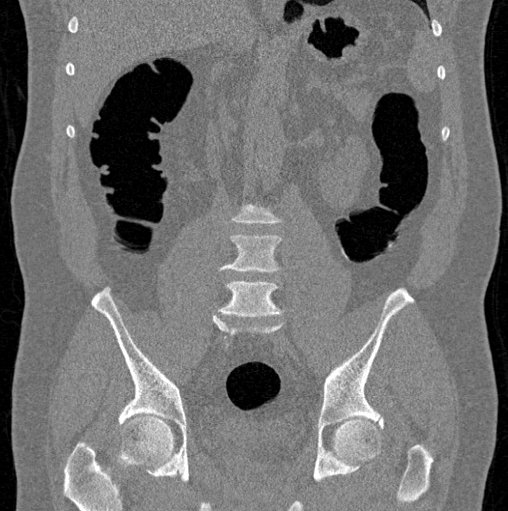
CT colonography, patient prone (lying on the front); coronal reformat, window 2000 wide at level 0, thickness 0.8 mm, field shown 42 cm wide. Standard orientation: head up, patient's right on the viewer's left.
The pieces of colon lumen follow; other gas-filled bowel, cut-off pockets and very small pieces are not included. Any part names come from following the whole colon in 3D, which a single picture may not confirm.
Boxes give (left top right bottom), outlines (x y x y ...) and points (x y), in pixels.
Colon lumen: 4 pieces.
| Part | Side | Place | Width | Content |
| --- | --- | --- | --- | --- |
| right colic (hepatic) flexure running into the ascending colon | on the patient's right | outline (163 58 182 65 192 81 170 121 161 123 154 116 149 118 159 130 147 130 146 137 157 140 160 156 160 161 150 167 161 171 159 176 166 183 158 199 161 216 153 221 115 212 106 195 113 194 115 188 101 183 101 175 110 173 109 165 97 166 93 162 90 144 92 138 99 137 93 131 94 123 101 119 100 110 116 82 142 64 160 73 154 62) | 4.1 cm | gas-filled, no fluid |
| ascending colon near the cecum | on the patient's right | (116 220 151 249) | 1.7 cm | gas-filled, no fluid |
| upper rectum or lowest sigmoid colon | near the midline | (226 362 279 410) | 3.6 cm | no fluid |
| descending colon near the splenic flexure | on the patient's left | outline (393 93 412 99 417 112 416 127 426 157 426 184 420 201 387 235 396 236 394 239 387 240 381 251 373 252 373 257 355 261 346 253 336 224 350 222 351 215 375 207 399 213 380 202 379 191 388 183 380 180 384 158 372 127 378 101) | 3.6 cm | gas, with bright residue at its wall |